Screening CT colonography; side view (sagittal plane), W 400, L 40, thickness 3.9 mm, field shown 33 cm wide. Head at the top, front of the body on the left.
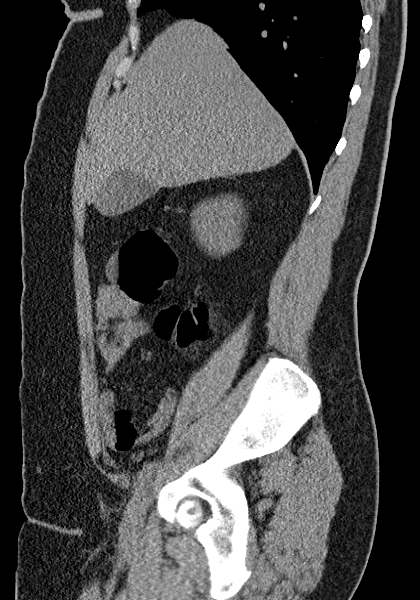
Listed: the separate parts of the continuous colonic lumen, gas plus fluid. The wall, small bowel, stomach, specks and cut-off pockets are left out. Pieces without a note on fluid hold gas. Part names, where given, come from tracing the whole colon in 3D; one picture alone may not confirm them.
Positions are pixels; a box gives two corners and an outline is an SVG path.
Patient prone: fluid settles along the anterior wall.
The plane lies 6 cm right of the midline. Colon lumen: 4 pieces.
Transverse colon at outline M140 232L154 233L172 254L175 264L174 272L169 276L164 277L160 270L155 274L160 283L151 290L156 294L144 301L127 292H119L117 284L105 271L114 250L122 248Z: 3.7 cm wide, about 15% fluid, not tagged, about 0 HU, fluid at x1=105 y1=248 x2=125 y2=292. Ascending colon at outline M175 308L178 312L177 315L171 326L169 334L167 336H164L157 330L156 326L158 319L161 314L167 312L170 309Z: 1.2 cm wide. Ascending colon at outline M187 311L189 312V317L195 328L196 333L186 343L180 345L178 342L180 339L178 327L182 315Z: 1.4 cm wide. Ascending colon at x1=194 y1=305 x2=205 y2=325: 0.7 cm wide.